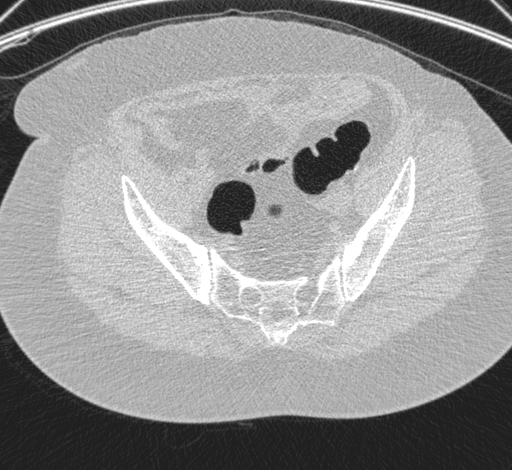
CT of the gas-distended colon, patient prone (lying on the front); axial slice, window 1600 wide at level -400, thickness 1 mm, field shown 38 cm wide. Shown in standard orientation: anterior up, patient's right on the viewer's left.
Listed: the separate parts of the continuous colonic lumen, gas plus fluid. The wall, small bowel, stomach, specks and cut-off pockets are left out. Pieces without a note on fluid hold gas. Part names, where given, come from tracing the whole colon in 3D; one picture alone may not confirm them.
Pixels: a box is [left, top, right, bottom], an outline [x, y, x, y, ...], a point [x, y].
Level: about 7 cm below the top of the iliac crests. 2 separate pieces of colon lumen.
1. Sigmoid colon, near the midline: [208, 181, 254, 234]; 2.9 cm wide.
2. Sigmoid colon, on the patient's left: outline [353, 121, 361, 122, 369, 135, 352, 167, 331, 179, 320, 192, 311, 193, 301, 189, 295, 179, 294, 160, 298, 153, 308, 148, 317, 158, 320, 152, 316, 145, 327, 138, 336, 142, 339, 127]; 2.5 cm wide.